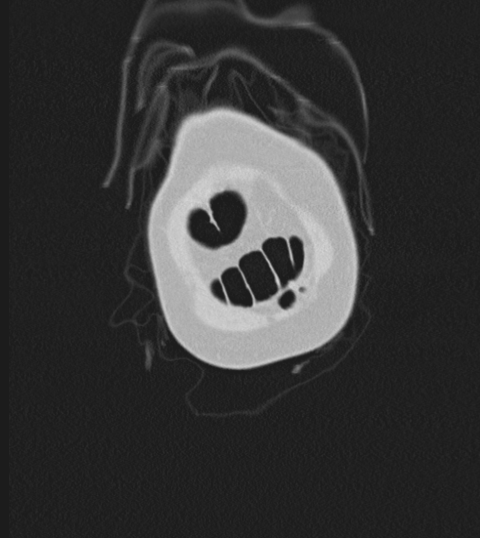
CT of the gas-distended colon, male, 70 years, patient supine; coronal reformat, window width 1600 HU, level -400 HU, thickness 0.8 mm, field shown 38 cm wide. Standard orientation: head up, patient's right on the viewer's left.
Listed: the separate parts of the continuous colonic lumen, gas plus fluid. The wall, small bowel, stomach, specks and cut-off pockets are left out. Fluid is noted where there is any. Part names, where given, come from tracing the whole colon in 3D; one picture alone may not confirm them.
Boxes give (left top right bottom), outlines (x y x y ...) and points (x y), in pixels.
The open lumen of the colon shows in 6 places.
1. Colon, near the midline: (189 192 245 247); 2.5 cm wide.
2. Colon, near the midline: (212 281 224 300); 0.7 cm wide.
3. Colon, near the midline: outline (234 267 237 268 244 285 250 294 250 305 234 303 229 298 222 280 222 275 229 268); 1.5 cm wide.
4. Colon, near the midline: outline (256 251 260 252 265 259 276 285 276 291 263 299 257 299 255 297 239 265 242 257); 2.0 cm wide.
5. Colon, on the patient's left: outline (293 237 298 239 301 243 303 255 302 264 294 278 288 279 283 286 263 249 263 244 269 239 283 239 286 244 289 260 293 266 295 262 290 243 290 239); 1.7 cm wide.
6. Colon, on the patient's left: (279 291 293 307); 0.9 cm wide.